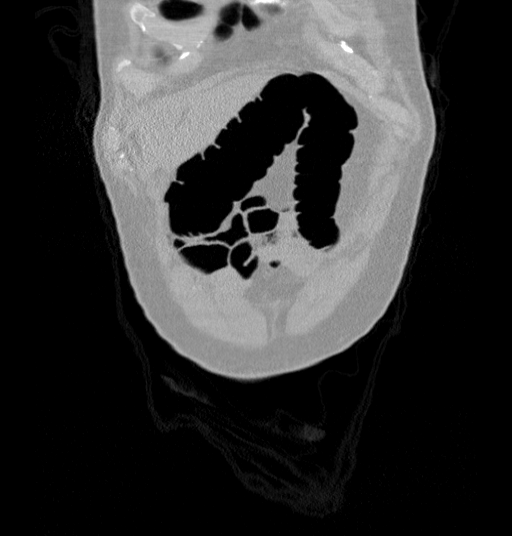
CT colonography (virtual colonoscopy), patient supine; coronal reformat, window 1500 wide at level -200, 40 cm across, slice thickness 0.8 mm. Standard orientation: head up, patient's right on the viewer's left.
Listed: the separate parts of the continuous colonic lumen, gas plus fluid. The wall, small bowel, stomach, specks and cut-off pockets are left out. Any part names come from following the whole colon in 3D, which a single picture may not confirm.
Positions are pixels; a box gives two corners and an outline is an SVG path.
Colon lumen: one piece.
| Part | Side | Place | Width | Content |
| --- | --- | --- | --- | --- |
| transverse colon | across the midline | outline M309 74L326 80L356 118L347 131L353 144L340 165L329 216L335 241L315 247L299 231L302 212L296 210L300 201L294 191L297 152L304 146L298 140L311 119L306 107L294 138L231 202L215 230L174 232L165 196L172 182H185L177 179L179 167L198 154L204 160L209 147L219 150L221 131L233 119L242 122L239 113L263 99L272 79Z | 4.2 cm | gas-filled, no fluid |